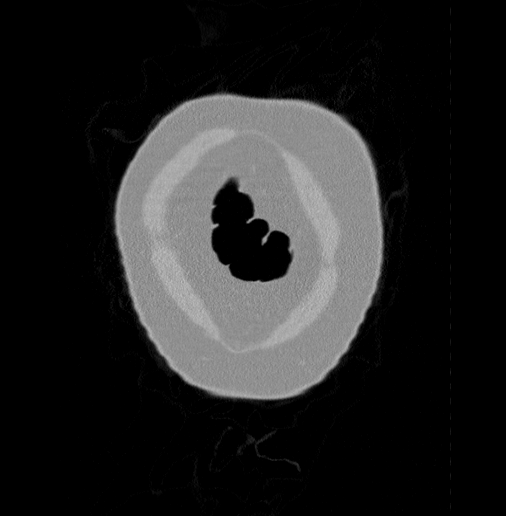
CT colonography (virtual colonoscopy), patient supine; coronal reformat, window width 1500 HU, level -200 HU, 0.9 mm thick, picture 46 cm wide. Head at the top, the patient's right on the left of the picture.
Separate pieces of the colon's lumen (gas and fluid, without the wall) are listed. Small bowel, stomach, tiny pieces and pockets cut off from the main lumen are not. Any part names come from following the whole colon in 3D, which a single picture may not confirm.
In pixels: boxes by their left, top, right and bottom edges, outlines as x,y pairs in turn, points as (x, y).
One piece of colon lumen.
| Part | Side | Place | Width | Content |
| --- | --- | --- | --- | --- |
| transverse colon | across the midline | outline (229,182,233,182,252,205,252,216,245,223,255,219,266,223,261,245,273,231,288,238,290,261,281,276,268,280,236,277,230,264,224,264,214,250,213,231,219,226,212,217,217,205,214,203,219,191) | 4.0 cm | gas only |